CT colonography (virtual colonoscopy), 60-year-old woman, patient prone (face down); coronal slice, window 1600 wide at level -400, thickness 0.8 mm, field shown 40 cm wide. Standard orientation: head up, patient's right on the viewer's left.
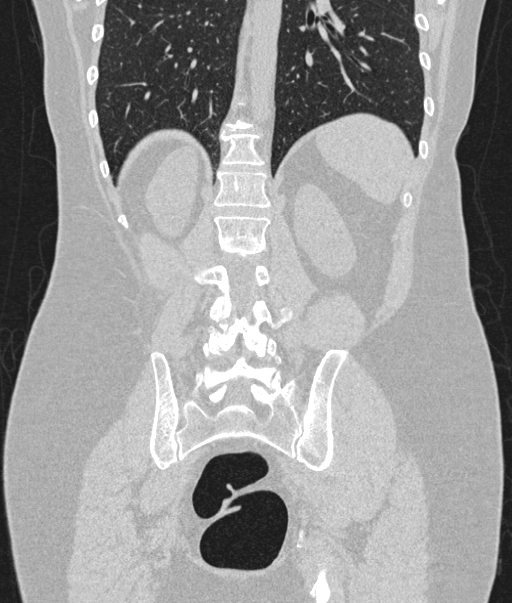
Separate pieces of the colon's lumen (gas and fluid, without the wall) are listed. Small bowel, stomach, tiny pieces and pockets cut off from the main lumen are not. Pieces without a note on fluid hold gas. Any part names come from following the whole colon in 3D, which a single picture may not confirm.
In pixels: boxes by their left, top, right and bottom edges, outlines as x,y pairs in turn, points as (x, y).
2 separate pieces of colon lumen.
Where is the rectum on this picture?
Rectum near the sigmoid colon, outline (244,453,261,457,267,466,266,473,238,488,227,482,225,487,231,495,221,501,218,510,208,517,198,515,193,505,193,493,207,464,218,456), 2.5 cm wide; near the midline, (l=200, t=490, r=287, b=569), 4.7 cm wide.